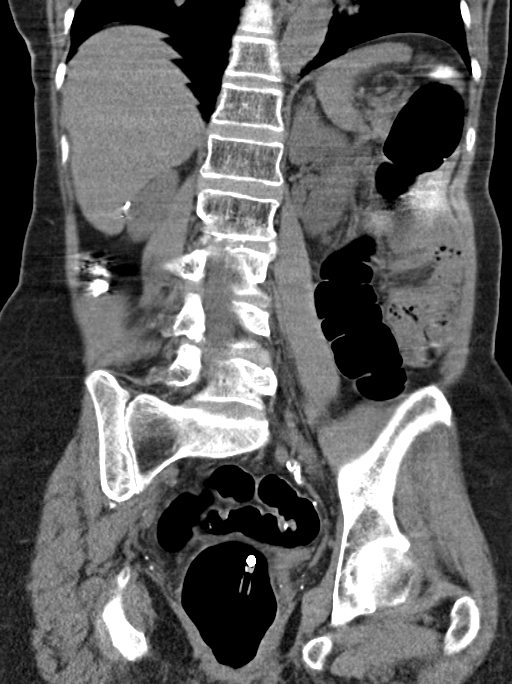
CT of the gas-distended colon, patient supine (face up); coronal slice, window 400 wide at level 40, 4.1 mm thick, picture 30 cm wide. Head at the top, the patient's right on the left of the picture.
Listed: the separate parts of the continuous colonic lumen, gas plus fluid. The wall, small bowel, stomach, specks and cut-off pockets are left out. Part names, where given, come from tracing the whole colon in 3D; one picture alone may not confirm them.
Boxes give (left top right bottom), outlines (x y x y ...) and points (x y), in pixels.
The open lumen of the colon shows in 8 places.
Rectosigmoid region at outline (184 497 191 498 191 500 195 502 196 510 192 513 192 518 187 524 186 534 183 540 175 546 167 545 160 537 161 522 165 513 172 505 180 498): 1.6 cm wide, filled with gas. Rectum at (183 545 274 664) (without the non-lumen island at outline (248 553 253 553 257 558 257 567 252 576 252 592 248 598 242 617 239 620 235 615 237 598 236 587 245 557)): 3.1 cm wide, gas-filled; some tagged residue lies along the wall. Sigmoid colon, near the midline, at (214 467 251 499): 1.6 cm wide, gas only. Sigmoid colon, near the midline, at outline (246 508 255 509 258 512 260 519 263 519 268 515 274 517 277 532 276 540 271 541 268 538 256 536 253 533 246 533 239 527 228 529 227 522 231 513 236 513): 1.3 cm wide, gas-filled, no fluid. Sigmoid colon, near the midline, at outline (269 476 274 476 278 481 284 482 297 498 308 501 311 505 317 519 317 529 310 540 294 542 293 544 288 544 286 541 287 531 291 538 297 537 298 520 294 515 286 516 280 512 280 504 270 504 263 499 261 495 262 482): 1.4 cm wide, filled with gas. Descending colon near the sigmoid colon, on the patient's left, at outline (357 246 367 248 361 248 364 257 357 257 356 261 367 266 370 273 368 280 355 283 358 287 370 287 374 295 370 303 378 307 378 321 388 330 396 348 394 354 400 359 394 372 401 371 403 380 397 391 388 396 370 395 360 387 360 381 374 376 371 369 356 376 343 372 333 344 348 333 342 331 327 338 323 328 327 317 320 316 317 306 319 285 331 280 323 275 325 266 336 255): 2.8 cm wide, gas-filled, no fluid. Descending colon, on the patient's left, at (379 167 404 193): 1.3 cm wide, no fluid. Descending colon running into the left colic (splenic) flexure, on the patient's left, at (385 86 460 171): 3.6 cm wide, filled with gas.